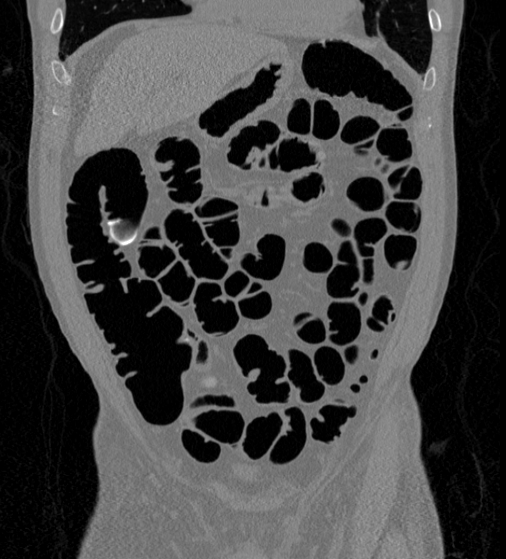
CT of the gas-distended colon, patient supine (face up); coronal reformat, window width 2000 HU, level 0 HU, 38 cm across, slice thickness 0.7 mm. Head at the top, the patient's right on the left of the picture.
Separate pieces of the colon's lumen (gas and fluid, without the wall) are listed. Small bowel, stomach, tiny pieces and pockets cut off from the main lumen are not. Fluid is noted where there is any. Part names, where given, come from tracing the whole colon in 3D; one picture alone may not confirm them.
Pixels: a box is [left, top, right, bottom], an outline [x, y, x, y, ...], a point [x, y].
Colon lumen: 8 pieces.
Stretch from the hepatic flexure to the cecum, on the patient's right, at outline [111, 149, 135, 154, 146, 190, 134, 240, 126, 245, 111, 234, 108, 222, 115, 219, 105, 210, 106, 186, 97, 191, 101, 233, 130, 268, 128, 276, 117, 279, 125, 294, 128, 280, 154, 282, 161, 298, 145, 316, 170, 309, 182, 325, 175, 343, 190, 348, 188, 367, 179, 375, 182, 406, 167, 423, 143, 416, 126, 386, 138, 372, 120, 375, 116, 368, 129, 354, 112, 352, 116, 344, 108, 342, 90, 312, 84, 295, 101, 292, 105, 284, 89, 287, 96, 281, 84, 282, 77, 267, 95, 260, 72, 260, 67, 205, 76, 201, 70, 187, 88, 158]: 3.7 cm wide, gas, with bright residue at its wall. Sigmoid colon, near the midline, at outline [247, 335, 259, 336, 264, 340, 269, 351, 274, 351, 282, 358, 284, 363, 282, 376, 277, 377, 274, 384, 285, 382, 288, 385, 289, 390, 283, 402, 259, 402, 256, 399, 257, 394, 249, 391, 249, 383, 258, 378, 261, 368, 253, 367, 244, 375, 234, 352, 238, 341]: 2.4 cm wide. Splenic flexure, on the patient's left, at outline [326, 42, 347, 43, 372, 57, 404, 87, 410, 103, 392, 110, 383, 103, 370, 101, 366, 95, 357, 96, 352, 89, 343, 95, 330, 95, 318, 86, 310, 86, 302, 68, 304, 54, 309, 45, 321, 44, 325, 48]: 3.6 cm wide. Sigmoid colon, on the patient's left, at outline [328, 405, 346, 408, 351, 407, 354, 409, 354, 414, 352, 416, 348, 415, 344, 422, 339, 425, 337, 428, 339, 432, 338, 435, 334, 434, 332, 440, 323, 441, 313, 437, 311, 420, 315, 418, 319, 422, 324, 422, 325, 418, 320, 413, 320, 410]: 1.5 cm wide. Sigmoid-descending junction, on the patient's left, at [367, 318, 382, 330]: 0.6 cm wide. Sigmoid-descending junction, on the patient's left, at outline [381, 297, 386, 298, 391, 306, 391, 308, 387, 310, 386, 323, 380, 319, 376, 319, 373, 315, 373, 308, 375, 306, 375, 303]: 1.1 cm wide. Descending colon, on the patient's left, at [385, 235, 415, 266]: 1.9 cm wide. Descending colon near the splenic flexure, on the patient's left, at [398, 108, 411, 120]: 0.6 cm wide.